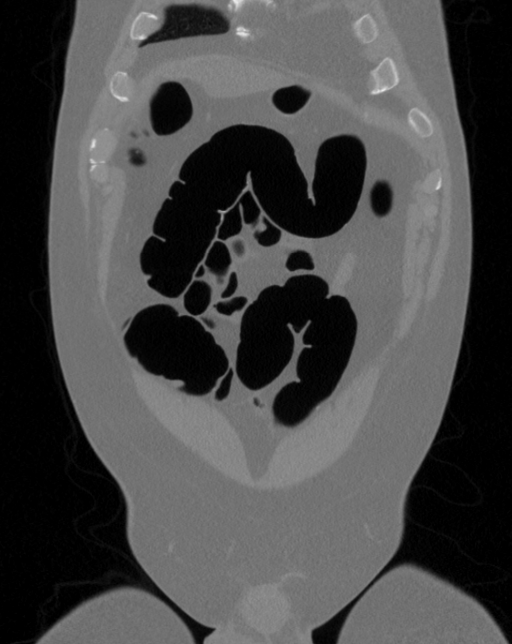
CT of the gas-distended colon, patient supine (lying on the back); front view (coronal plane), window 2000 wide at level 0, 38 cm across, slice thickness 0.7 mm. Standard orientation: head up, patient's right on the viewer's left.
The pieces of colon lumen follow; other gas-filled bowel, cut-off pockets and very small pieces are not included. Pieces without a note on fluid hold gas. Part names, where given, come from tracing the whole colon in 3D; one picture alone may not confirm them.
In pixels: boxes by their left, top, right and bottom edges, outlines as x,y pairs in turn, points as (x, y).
Colon lumen: 5 pieces.
1. Cecum near the ascending colon, on the patient's right: outline (155,305,170,306,178,317,196,320,223,351,226,369,207,391,188,391,183,379,148,370,130,352,126,333,140,312); 4.6 cm wide.
2. Transverse colon, across the midline: outline (236,125,260,126,288,141,306,183,306,197,313,206,320,147,326,140,341,136,358,140,365,164,355,208,331,234,312,237,292,233,263,208,249,169,233,202,215,211,219,221,188,283,176,296,162,294,149,284,152,274,145,272,141,263,144,246,151,237,166,241,154,232,158,213,166,199,173,198,172,185,186,183,180,173,189,156,215,134); 4.5 cm wide.
3. Transverse colon, on the patient's right: (l=152, t=83, r=191, b=133); 2.9 cm wide.
4. Sigmoid colon, on the patient's left: outline (300,275,313,275,323,281,327,287,325,299,338,296,346,300,355,319,355,333,347,361,331,391,302,418,287,423,275,414,274,404,283,388,301,382,297,366,302,351,312,347,303,339,312,321,307,319,298,331,290,322,285,325,292,335,291,354,268,383,256,388,247,386,238,375,237,359,243,316,249,306,264,289,283,287); 3.9 cm wide.
5. Descending colon, on the patient's left: (l=372, t=183, r=389, b=213); 1.3 cm wide.